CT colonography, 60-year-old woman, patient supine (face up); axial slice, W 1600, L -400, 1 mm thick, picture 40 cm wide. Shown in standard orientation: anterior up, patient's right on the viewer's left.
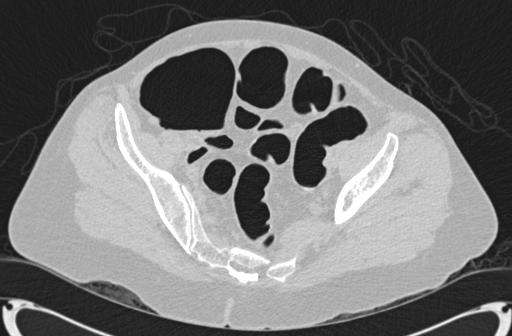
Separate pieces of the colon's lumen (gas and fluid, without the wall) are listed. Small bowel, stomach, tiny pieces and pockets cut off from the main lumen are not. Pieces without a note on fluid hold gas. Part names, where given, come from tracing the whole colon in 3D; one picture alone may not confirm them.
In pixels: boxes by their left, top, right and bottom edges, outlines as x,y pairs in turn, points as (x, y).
The slice lies about 9 cm below the top of the iliac crests. 7 separate pieces of colon lumen.
1. Cecum, on the patient's right: (l=140, t=48, r=234, b=130); 5.8 cm wide.
2. Sigmoid colon, near the midline: (l=204, t=160, r=234, b=193); 2.2 cm wide.
3. Sigmoid colon, near the midline: (l=234, t=164, r=268, b=238); 2.2 cm wide.
4. Transverse colon, near the midline: (l=237, t=47, r=287, b=107); 3.4 cm wide.
5. Sigmoid colon, near the midline: (l=252, t=134, r=289, b=163); 1.7 cm wide.
6. Transverse colon, on the patient's left: (l=293, t=68, r=331, b=113); 2.4 cm wide.
7. Sigmoid colon, on the patient's left: outline (349,106,361,114,366,123,364,130,350,139,341,139,330,145,323,143,321,146,325,154,321,164,325,170,324,175,312,186,299,183,294,175,294,158,299,137,313,122,326,117,332,111); 2.5 cm wide.